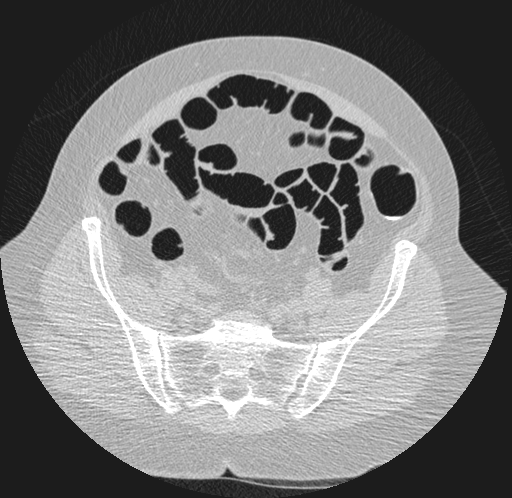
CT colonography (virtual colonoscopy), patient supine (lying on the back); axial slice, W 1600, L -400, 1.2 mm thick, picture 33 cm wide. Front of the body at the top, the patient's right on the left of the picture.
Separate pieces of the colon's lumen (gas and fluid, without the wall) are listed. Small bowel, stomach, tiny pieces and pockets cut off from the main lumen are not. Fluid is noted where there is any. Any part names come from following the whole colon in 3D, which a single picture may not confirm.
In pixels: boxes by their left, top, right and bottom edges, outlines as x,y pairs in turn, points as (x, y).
Level: about 5 cm below the iliac crests. Colon lumen: one piece.
1. Colon, on the patient's left: (l=371, t=166, r=414, b=219); 2.6 cm wide; fluid fills about 5%, tagged (600 HU), up to 3 mm deep, fluid at (l=385, t=215, r=403, b=219).